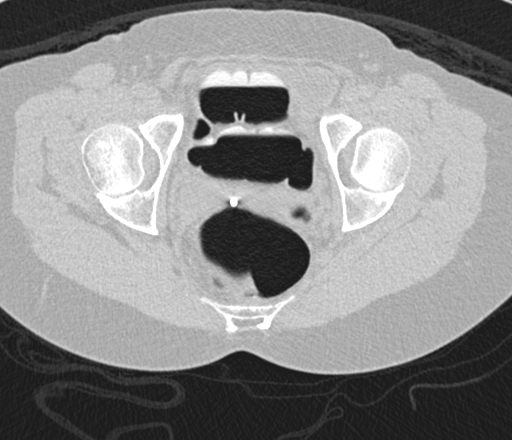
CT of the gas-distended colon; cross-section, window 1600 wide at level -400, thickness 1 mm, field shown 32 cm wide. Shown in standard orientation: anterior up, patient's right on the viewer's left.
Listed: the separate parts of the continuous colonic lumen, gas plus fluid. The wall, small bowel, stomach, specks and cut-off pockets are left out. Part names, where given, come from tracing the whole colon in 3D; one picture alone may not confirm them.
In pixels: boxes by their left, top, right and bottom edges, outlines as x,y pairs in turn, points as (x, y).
The fluid lies against the anterior wall of the bowel, so the patient is prone (lying on the front).
The slice lies about 12 cm below the iliac crests. The open lumen of the colon shows in 4 places.
Sigmoid colon, across the midline, at outline (232,128,254,130,256,137,298,139,301,149,311,152,310,184,305,188,292,186,287,176,278,181,260,181,213,175,201,164,190,161,191,149,210,147,221,137,233,137,234,134,228,132): 2.9 cm wide, about 5% fluid, tagged bright, near 240 HU, up to 6 mm deep, fluid at (l=228, t=128, r=255, b=136). Sigmoid colon, on the patient's right, at (l=195, t=120, r=209, b=138): 0.7 cm wide, gas only. Sigmoid colon, near the midline, at (l=200, t=73, r=288, b=122): 2.9 cm wide, fluid fills about 20%, contrast-tagged, about 330 HU, up to 10 mm deep, fluid at (l=222, t=73, r=286, b=89). Rectum, near the midline, at outline (229,208,272,221,303,241,308,263,295,282,277,294,263,296,249,270,229,271,207,256,202,242,204,224): 3.7 cm wide, no fluid.
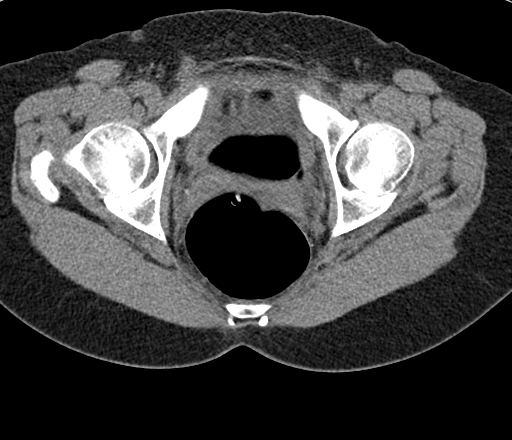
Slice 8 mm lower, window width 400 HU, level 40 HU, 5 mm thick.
Colon lumen: 2 pieces.
Rectum, near the midline, at (l=187, t=196, r=308, b=297): 5.2 cm wide, no fluid. Sigmoid colon, near the midline, at (l=221, t=140, r=295, b=174): 2.0 cm wide, gas-filled, no fluid.
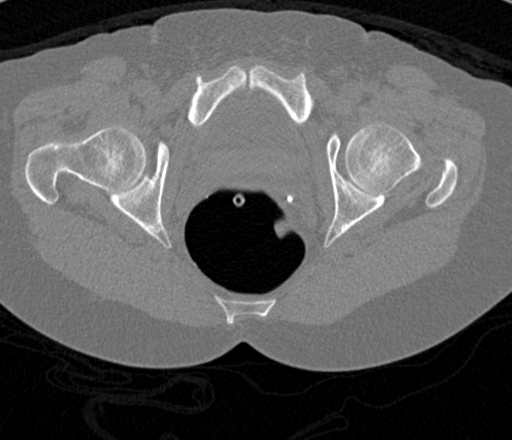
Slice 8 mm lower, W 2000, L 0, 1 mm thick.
One piece of colon lumen.
Rectum, near the midline, at (l=185, t=191, r=304, b=292): 5.0 cm wide, filled with gas.